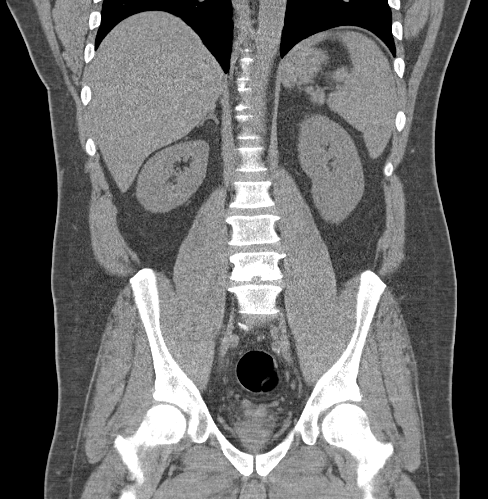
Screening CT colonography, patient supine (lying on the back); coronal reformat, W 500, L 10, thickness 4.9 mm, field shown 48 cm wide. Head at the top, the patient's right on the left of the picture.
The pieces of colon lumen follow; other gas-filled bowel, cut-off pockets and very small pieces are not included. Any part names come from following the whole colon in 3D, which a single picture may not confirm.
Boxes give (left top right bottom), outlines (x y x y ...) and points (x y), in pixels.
The open lumen of the colon shows in one place.
1. Upper rectum or lowest sigmoid colon, near the midline: (237 352 271 390); 2.7 cm wide; gas only.